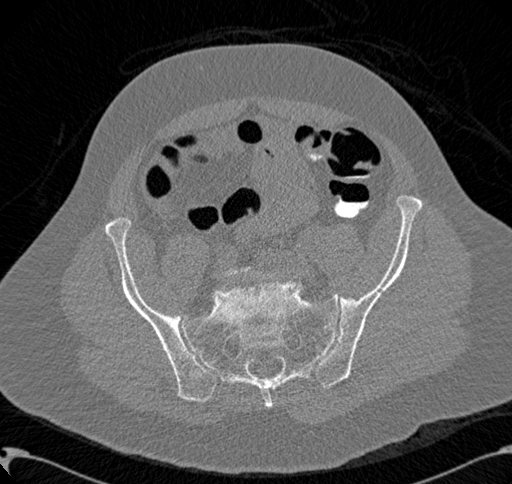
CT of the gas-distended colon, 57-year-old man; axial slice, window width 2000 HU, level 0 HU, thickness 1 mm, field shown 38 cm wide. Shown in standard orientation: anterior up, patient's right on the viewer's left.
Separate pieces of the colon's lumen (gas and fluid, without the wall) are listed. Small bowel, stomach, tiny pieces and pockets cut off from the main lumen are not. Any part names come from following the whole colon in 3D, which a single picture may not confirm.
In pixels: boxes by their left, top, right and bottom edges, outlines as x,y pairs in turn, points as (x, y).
The fluid lies against the back wall of the bowel, so the patient is supine (face up).
Level: about 7 cm below the top of the iliac crests. 5 separate pieces of colon lumen.
Colon, on the patient's right, at (l=163, t=147, r=176, b=157): 0.7 cm wide, no fluid. Colon, on the patient's right, at (l=176, t=136, r=193, b=145): 0.5 cm wide, gas-filled, no fluid. Colon, on the patient's left, at (l=295, t=126, r=312, b=141): 0.8 cm wide, gas-filled, no fluid. Colon, on the patient's left, at outline (347,128,362,133,378,151,379,160,375,164,370,158,367,160,359,159,352,165,351,167,354,170,366,171,365,177,348,177,347,175,336,174,328,161,329,159,341,163,332,151,332,142,336,133,344,136,351,135,352,133): 2.0 cm wide, filled with gas. Colon, on the patient's left, at outline (331,181,347,185,361,184,365,186,368,194,366,199,367,204,351,218,341,216,340,200,342,199,342,194,339,192,334,194,332,192,330,188): 1.9 cm wide, fluid fills about 40%, tagged (1130 HU), up to 16 mm deep, fluid at (l=340, t=198, r=367, b=218).